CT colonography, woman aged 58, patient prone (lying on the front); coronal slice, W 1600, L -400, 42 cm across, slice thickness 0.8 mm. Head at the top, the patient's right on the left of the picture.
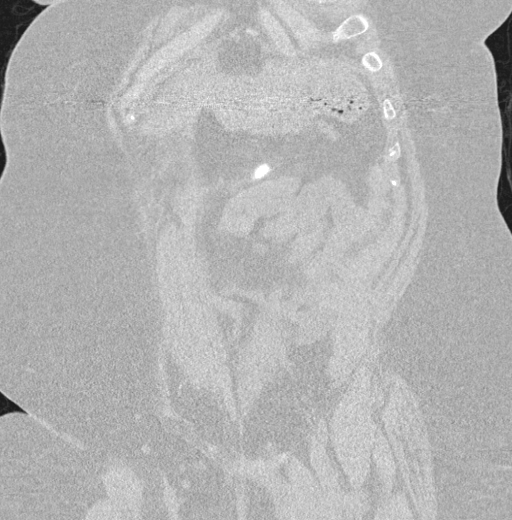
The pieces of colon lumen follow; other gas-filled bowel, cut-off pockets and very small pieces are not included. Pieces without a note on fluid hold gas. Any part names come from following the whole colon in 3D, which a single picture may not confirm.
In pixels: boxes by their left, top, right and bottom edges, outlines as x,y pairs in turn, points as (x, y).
One piece of colon lumen.
1. Colonic loop, near the midline: (l=253, t=166, r=268, b=178); 0.8 cm wide; fluid-filled, almost no gas, contrast-tagged, about 640 HU.